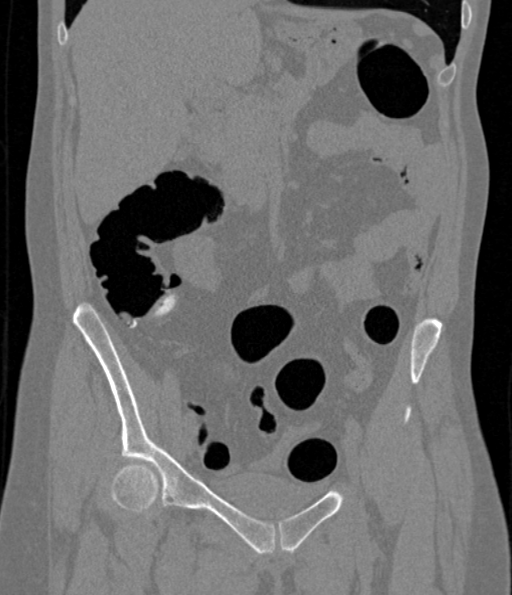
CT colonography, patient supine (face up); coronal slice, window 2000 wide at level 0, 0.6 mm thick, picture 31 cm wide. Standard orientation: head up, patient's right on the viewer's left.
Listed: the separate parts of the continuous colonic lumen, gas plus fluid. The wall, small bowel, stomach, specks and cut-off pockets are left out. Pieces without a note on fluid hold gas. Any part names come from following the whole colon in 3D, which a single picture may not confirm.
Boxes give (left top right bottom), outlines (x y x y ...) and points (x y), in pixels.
The open lumen of the colon shows in 6 places.
Stretch from the hepatic flexure to the cecum-ascending junction, on the patient's right, at outline (174 171 185 173 190 180 202 179 216 188 222 200 220 212 210 221 204 214 196 228 161 242 137 234 137 243 148 247 140 249 136 245 134 251 149 257 154 267 151 274 161 276 163 287 159 289 163 292 141 316 133 316 127 310 116 313 107 298 109 290 102 284 109 277 97 275 91 244 100 239 101 223 111 211 120 208 125 197 144 185 156 189 157 177): 3.3 cm wide. Sigmoid colon, near the midline, at (232 305 292 362): 2.8 cm wide. Sigmoid colon, on the patient's left, at (276 360 324 409): 2.6 cm wide. Sigmoid colon, on the patient's left, at (288 439 335 481): 2.4 cm wide. Descending colon running into the left colic (splenic) flexure, on the patient's left, at (358 41 427 117): 3.5 cm wide. Sigmoid-descending junction, on the patient's left, at (365 306 397 343): 2.0 cm wide.